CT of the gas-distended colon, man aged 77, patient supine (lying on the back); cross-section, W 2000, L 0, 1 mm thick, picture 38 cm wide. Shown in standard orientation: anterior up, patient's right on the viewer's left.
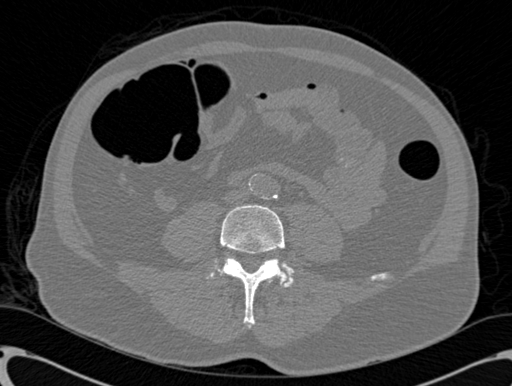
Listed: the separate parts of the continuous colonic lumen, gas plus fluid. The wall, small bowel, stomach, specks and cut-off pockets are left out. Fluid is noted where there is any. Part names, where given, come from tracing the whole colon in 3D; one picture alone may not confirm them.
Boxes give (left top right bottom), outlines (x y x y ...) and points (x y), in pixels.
Level: at the iliac crests. The open lumen of the colon shows in 3 places.
Colon, on the patient's right, at (91 65 199 162): 5.3 cm wide. Colon, on the patient's right, at (195 65 228 107): 2.3 cm wide. Colon, on the patient's left, at (399 141 438 179): 2.7 cm wide.
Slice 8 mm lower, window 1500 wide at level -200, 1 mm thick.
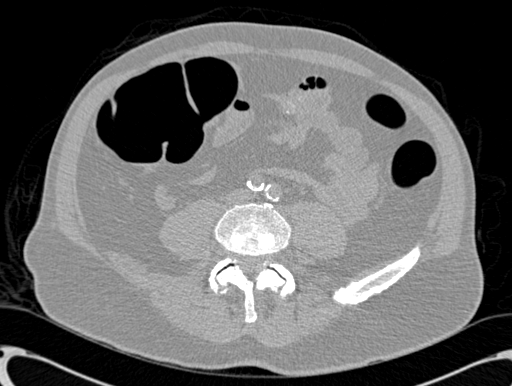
Colon lumen: 3 pieces.
Colon, on the patient's right, at (97 57 237 162): 5.2 cm wide. Colon, on the patient's left, at (366 95 404 127): 2.0 cm wide. Colon, on the patient's left, at (392 141 435 186): 2.8 cm wide.
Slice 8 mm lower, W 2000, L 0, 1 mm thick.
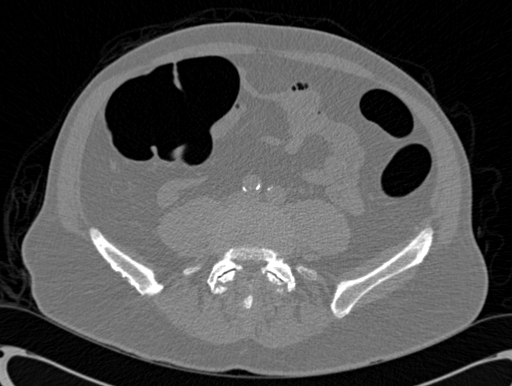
The open lumen of the colon shows in 3 places.
Colon, on the patient's right, at (105 56 238 164): 5.2 cm wide. Colon, on the patient's left, at (360 89 412 136): 2.4 cm wide. Colon, on the patient's left, at (382 144 430 195): 2.8 cm wide.